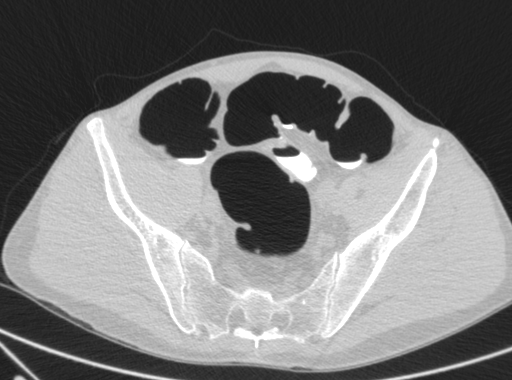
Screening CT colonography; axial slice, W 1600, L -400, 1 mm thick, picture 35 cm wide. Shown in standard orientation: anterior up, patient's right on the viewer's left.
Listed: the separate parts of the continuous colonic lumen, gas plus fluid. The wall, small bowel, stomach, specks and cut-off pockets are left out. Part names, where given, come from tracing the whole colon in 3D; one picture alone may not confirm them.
In pixels: boxes by their left, top, right and bottom edges, outlines as x,y pairs in turn, points as (x, y).
Patient supine (lying on the back): fluid settles along the back wall.
The slice lies about 9 cm below the top of the iliac crests. Colon lumen: 4 pieces.
Cecum, on the patient's right, at (l=140, t=79, r=218, b=164): 4.0 cm wide, 5% of it is fluid, tagged bright, near 660 HU, up to 8 mm deep, fluid at (l=176, t=154, r=208, b=164). Sigmoid colon near the rectum, near the midline, at (l=211, t=152, r=309, b=253): 4.5 cm wide, filled with gas. Sigmoid colon, on the patient's left, at outline (268,72,286,74,296,80,313,77,323,81,324,89,328,85,335,87,340,93,336,102,344,102,333,124,336,130,350,117,350,103,354,99,371,100,392,124,388,151,372,161,362,151,358,154,361,163,344,167,336,163,330,142,320,139,315,129,307,131,292,121,284,123,276,113,270,115,276,136,231,144,224,130,231,92,256,75): 3.1 cm wide, a little fluid, tagged (700 HU), up to 7 mm deep, fluid at (l=336, t=158, r=361, b=167). Sigmoid colon, near the midline, at outline (290,147,297,151,294,154,295,156,300,156,300,176,295,175,285,165,280,163,278,160,278,155,274,151,274,149,283,150): 1.2 cm wide, about 70% fluid, contrast-tagged, about 860 HU, up to 15 mm deep, fluid at (l=278, t=155, r=300, b=176).